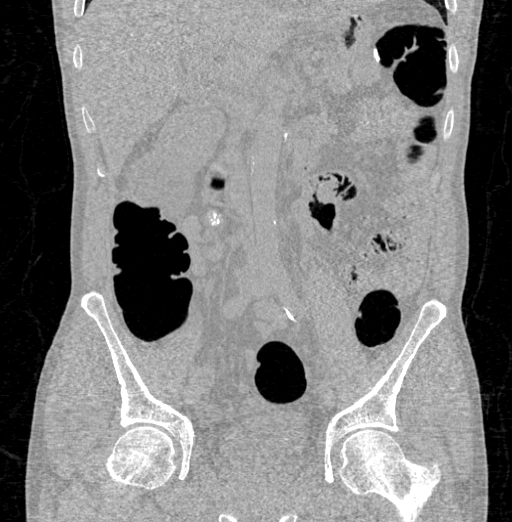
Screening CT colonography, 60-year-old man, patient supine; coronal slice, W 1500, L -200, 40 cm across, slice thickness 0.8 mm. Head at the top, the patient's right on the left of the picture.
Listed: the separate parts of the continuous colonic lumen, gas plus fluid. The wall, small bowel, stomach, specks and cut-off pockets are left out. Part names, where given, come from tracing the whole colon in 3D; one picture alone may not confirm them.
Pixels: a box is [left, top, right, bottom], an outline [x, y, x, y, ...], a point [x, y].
Colon lumen: 7 pieces.
1. Ascending colon, on the patient's right: [112, 202, 191, 340]; 4.9 cm wide; filled with gas.
2. Ascending colon, on the patient's right: outline [126, 183, 130, 184, 135, 188, 138, 188, 140, 190, 135, 193, 146, 200, 120, 200, 122, 198, 120, 189]; 1.1 cm wide; fluid-filled, almost no gas, not tagged, about 30 HU.
3. Transverse colon, on the patient's right: [206, 210, 221, 226]; 0.9 cm wide; filled with fluid, tagged bright, near 270 HU.
4. Rectosigmoid region, near the midline: [255, 342, 305, 402]; 3.7 cm wide; gas only.
5. Junction of the sigmoid and descending colon, on the patient's left: [355, 291, 399, 346]; 2.8 cm wide; filled with gas.
6. Descending colon running into the splenic flexure, on the patient's left: [376, 26, 445, 105]; 3.3 cm wide; gas-filled; some tagged residue lies along the wall.
7. Descending colon, on the patient's left: [414, 118, 435, 141]; 1.3 cm wide; filled with gas.